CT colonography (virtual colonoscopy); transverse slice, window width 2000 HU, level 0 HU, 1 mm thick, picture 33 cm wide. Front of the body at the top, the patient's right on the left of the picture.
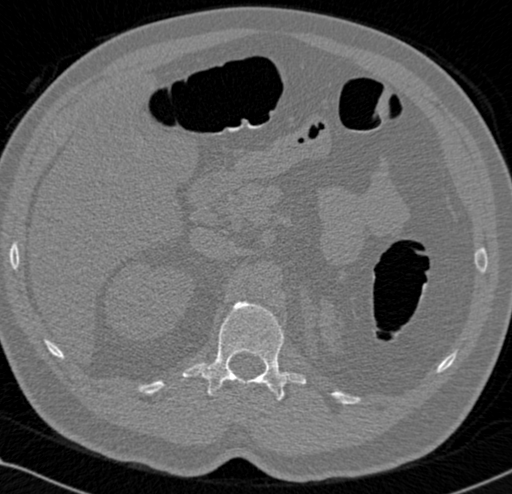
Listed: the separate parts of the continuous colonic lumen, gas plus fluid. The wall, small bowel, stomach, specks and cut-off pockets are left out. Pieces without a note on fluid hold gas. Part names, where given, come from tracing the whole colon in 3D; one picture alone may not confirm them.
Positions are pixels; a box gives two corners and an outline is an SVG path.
Patient supine: fluid settles along the posterior wall.
The slice lies about 12 cm above the iliac crests. Colon lumen: 4 pieces.
Transverse colon running into the right colic (hepatic) flexure, near the midline, at x1=150 y1=57 x2=282 y2=131: 4.2 cm wide, under 5% fluid, contrast-tagged, about 340 HU, fluid at x1=226 y1=118 x2=261 y2=131. Transverse colon, on the patient's left, at x1=340 y1=78 x2=382 y2=129: 2.2 cm wide. Descending colon near the splenic flexure, on the patient's left, at x1=374 y1=241 x2=428 y2=331: 3.0 cm wide. Transverse colon near the splenic flexure, on the patient's left, at x1=390 y1=95 x2=400 y2=116: 0.6 cm wide.